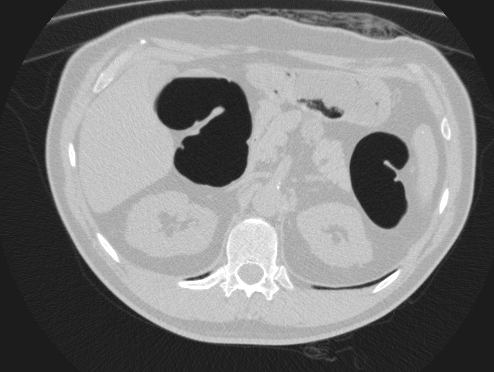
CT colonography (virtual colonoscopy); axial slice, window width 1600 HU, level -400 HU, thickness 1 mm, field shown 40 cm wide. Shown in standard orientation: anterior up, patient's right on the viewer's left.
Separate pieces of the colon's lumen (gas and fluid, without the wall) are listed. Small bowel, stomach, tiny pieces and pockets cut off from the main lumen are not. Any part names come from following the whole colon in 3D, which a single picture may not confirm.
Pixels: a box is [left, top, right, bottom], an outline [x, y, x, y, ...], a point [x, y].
The fluid lies against the anterior wall of the bowel, so the patient is prone (lying on the front).
Level: about 15 cm above the iliac crests. The open lumen of the colon shows in 2 places.
Transverse colon running into the hepatic flexure, on the patient's right, at [157, 68, 250, 185]: 4.6 cm wide, fluid fills about 5%, not tagged, about -10 HU, up to 9 mm deep, fluid at [179, 68, 221, 78]. Splenic flexure, on the patient's left, at [350, 133, 407, 227]: 3.4 cm wide, gas-filled, no fluid.